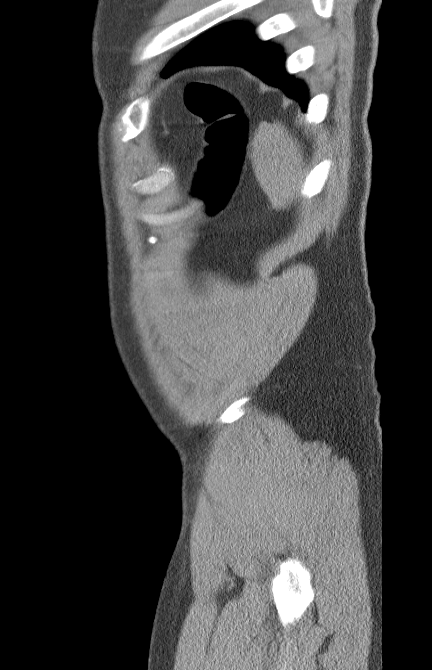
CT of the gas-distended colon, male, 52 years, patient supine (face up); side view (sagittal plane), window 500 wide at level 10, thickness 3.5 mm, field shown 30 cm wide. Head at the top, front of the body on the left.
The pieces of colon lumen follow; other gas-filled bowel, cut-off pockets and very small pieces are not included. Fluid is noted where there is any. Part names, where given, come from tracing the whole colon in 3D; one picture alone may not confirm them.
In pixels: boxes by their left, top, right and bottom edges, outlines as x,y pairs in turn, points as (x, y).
The plane lies 13 cm left of the midline. The open lumen of the colon shows in 2 places.
Left colic (splenic) flexure at outline (191,84,207,85,225,93,234,101,239,110,237,112,227,112,216,116,214,119,206,120,202,114,193,112,186,104,185,92): 2.0 cm wide. Descending colon near the left colic (splenic) flexure at outline (236,116,242,116,245,129,241,159,227,197,219,208,213,209,207,194,197,184,200,165,209,156,207,148,216,145,207,139,207,133,211,126): 2.5 cm wide.